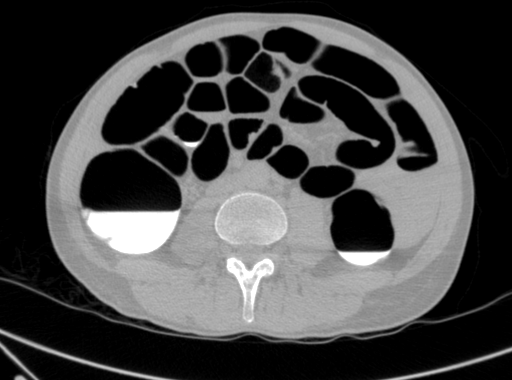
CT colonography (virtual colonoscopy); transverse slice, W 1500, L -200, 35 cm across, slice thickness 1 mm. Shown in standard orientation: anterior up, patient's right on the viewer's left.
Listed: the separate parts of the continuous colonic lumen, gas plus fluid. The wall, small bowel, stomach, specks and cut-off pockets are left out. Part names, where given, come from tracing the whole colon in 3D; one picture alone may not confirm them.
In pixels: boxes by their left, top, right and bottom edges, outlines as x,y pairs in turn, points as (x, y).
Position: supine (face up), as the fluid layers on the back side.
Level: about 3 cm above the iliac crests. 5 separate pieces of colon lumen.
1. Ascending colon, on the patient's right: (l=81, t=150, r=180, b=253); 6.1 cm wide; 40% of it is fluid, contrast-tagged, about 720 HU, up to 32 mm deep, fluid at (l=84, t=207, r=178, b=253).
2. Transverse colon near the hepatic flexure, on the patient's right: outline (168,62,178,64,191,80,182,93,183,100,177,110,139,140,130,143,106,140,103,126,120,97,129,87,136,89,138,82,153,67,161,69,162,64); 3.3 cm wide; no fluid.
3. Cecum near the ascending colon, on the patient's right: outline (159,138,167,139,184,152,186,156,186,164,181,173,174,173,158,159,146,152,144,147); 1.6 cm wide; filled with gas.
4. Transverse colon, on the patient's right: (l=175, t=113, r=206, b=145); 1.7 cm wide; 10% of it is fluid, tagged bright, near 660 HU, up to 3 mm deep, fluid at (l=184, t=141, r=197, b=145).
5. Descending colon, on the patient's left: (l=331, t=190, r=392, b=263); 4.0 cm wide; 15% of it is fluid, tagged (760 HU), up to 10 mm deep, fluid at (l=339, t=249, r=389, b=263).
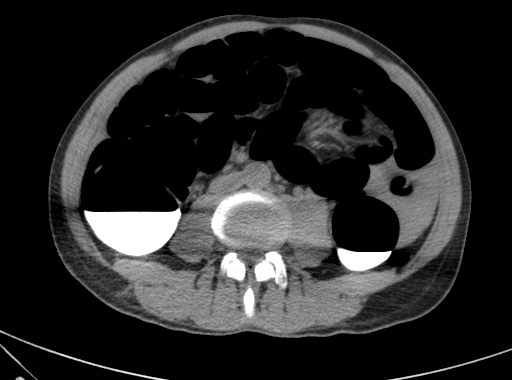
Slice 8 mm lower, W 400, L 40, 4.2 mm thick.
5 separate pieces of colon lumen.
1. Ascending colon, on the patient's right: outline (109,141,127,141,185,189,182,196,178,195,152,167,140,161,174,205,174,229,159,248,136,255,119,251,104,243,89,224,84,184,86,181,91,189,111,160,105,156,91,162,97,149); 5.3 cm wide; 45% of it is fluid, tagged (730 HU), up to 33 mm deep, fluid at (l=85, t=207, r=175, b=255).
2. Transverse colon near the hepatic flexure, on the patient's right: outline (158,73,166,73,172,79,175,101,173,111,170,113,162,109,160,115,148,122,136,120,138,126,128,132,113,132,110,128,112,117,116,110,125,112,121,104,132,90,139,88,148,99,153,99,145,84,149,78); 1.8 cm wide; filled with gas.
3. Stretch from the ascending colon to the cecum, on the patient's right: outline (162,121,168,122,181,131,193,149,194,169,187,183,156,162,134,139,144,130,157,129,157,124); 2.7 cm wide; no fluid.
4. Transverse colon and cecum, joined on this picture, on the patient's right: (l=181, t=118, r=195, b=132); 0.6 cm wide; gas-filled, no fluid.
5. Descending colon, on the patient's left: (l=334, t=197, r=397, b=271); 3.4 cm wide; 25% of it is fluid, tagged bright, near 810 HU, up to 16 mm deep, fluid at (l=340, t=248, r=390, b=271).
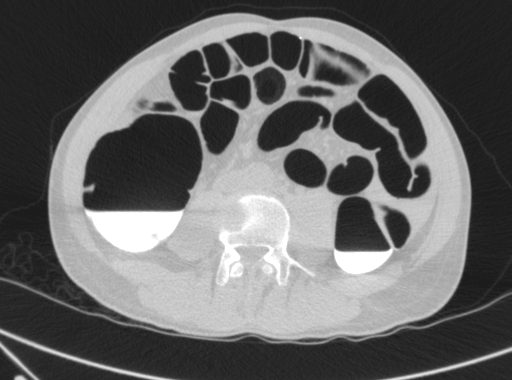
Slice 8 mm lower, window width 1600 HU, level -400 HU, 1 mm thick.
The open lumen of the colon shows in 3 places.
1. Stretch from the ascending colon to the cecum, on the patient's right: (l=84, t=115, r=201, b=252); 6.5 cm wide; about 25% fluid, tagged (700 HU), up to 31 mm deep, fluid at (l=85, t=208, r=182, b=252).
2. Descending colon, on the patient's left: outline (352,197,368,202,372,218,387,247,392,250,384,262,370,274,352,263,340,263,335,255,335,250,339,248,336,245,338,211,343,201); 3.2 cm wide; about 35% fluid, contrast-tagged, about 830 HU, up to 18 mm deep, fluid at (l=335, t=248, r=392, b=274).
3. Descending colon near the sigmoid colon, on the patient's left: (l=386, t=211, r=408, b=246); 1.3 cm wide; gas only.